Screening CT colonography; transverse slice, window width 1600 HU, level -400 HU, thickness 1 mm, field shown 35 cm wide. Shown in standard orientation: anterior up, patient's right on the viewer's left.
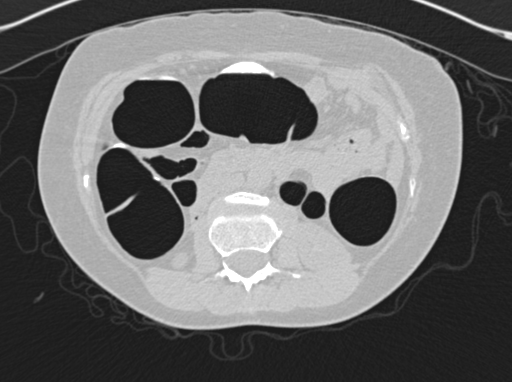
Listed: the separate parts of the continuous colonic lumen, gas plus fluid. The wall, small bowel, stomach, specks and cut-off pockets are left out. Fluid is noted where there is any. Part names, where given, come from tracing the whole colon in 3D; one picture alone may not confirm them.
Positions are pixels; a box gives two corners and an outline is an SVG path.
The fluid lies against the front wall of the bowel, so the patient is prone.
Level: about 7 cm above the top of the iliac crests. The open lumen of the colon shows in 4 places.
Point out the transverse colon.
On the patient's right, x1=112 y1=76 x2=194 y2=147, 4.7 cm wide, a little fluid, tagged bright, near 240 HU, up to 3 mm deep, fluid at x1=147 y1=76 x2=172 y2=80; across the midline, x1=200 y1=62 x2=316 y2=143, 4.8 cm wide, about 5% fluid, tagged (1000 HU), up to 11 mm deep, fluid at x1=222 y1=62 x2=272 y2=77.
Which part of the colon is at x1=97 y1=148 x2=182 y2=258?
Ascending colon near the hepatic flexure, 4.1 cm wide, gas, with bright residue at its wall.
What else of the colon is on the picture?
Descending colon, on the patient's left, x1=330 y1=177 x2=395 y2=245, 4.2 cm wide.